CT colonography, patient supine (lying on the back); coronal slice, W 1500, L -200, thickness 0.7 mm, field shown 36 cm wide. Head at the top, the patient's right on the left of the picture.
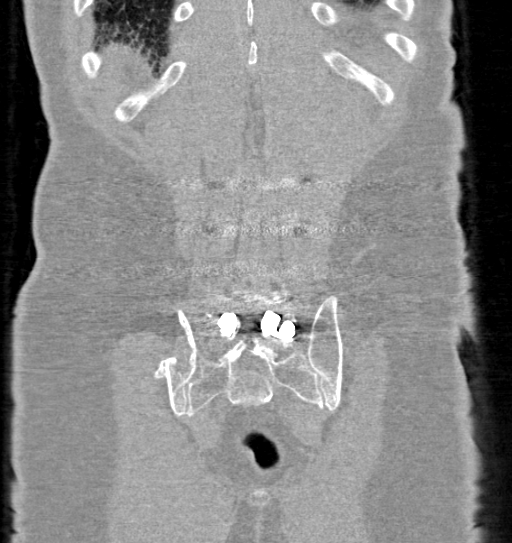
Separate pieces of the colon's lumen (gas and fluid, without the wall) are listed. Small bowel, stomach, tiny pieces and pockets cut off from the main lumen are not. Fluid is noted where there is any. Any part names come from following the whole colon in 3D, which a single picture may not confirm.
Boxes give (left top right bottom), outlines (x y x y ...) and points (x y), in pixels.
One piece of colon lumen.
Rectum, near the midline, at outline (251 435 261 435 272 444 277 458 271 465 264 467 261 466 256 460 257 459 255 456 255 452 249 446 248 443): 1.4 cm wide.